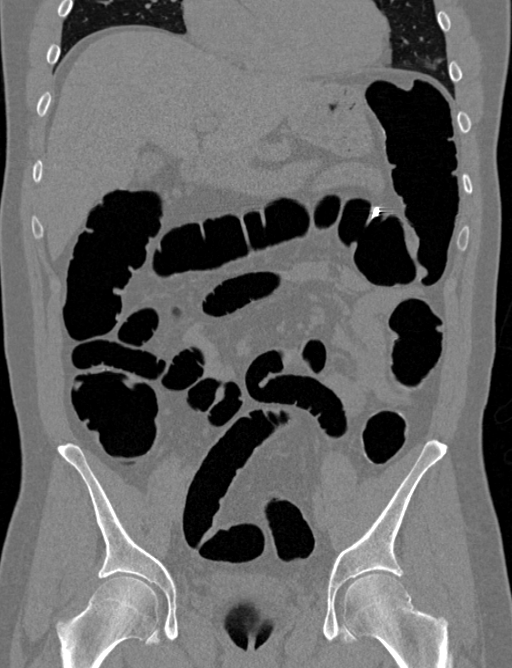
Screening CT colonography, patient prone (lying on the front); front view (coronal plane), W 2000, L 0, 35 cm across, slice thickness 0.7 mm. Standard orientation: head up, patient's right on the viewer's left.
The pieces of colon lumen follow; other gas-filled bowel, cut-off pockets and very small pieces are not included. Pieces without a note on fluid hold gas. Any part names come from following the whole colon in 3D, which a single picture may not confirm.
Positions are pixels; a box gives two corners and an outline is an SVG path.
The open lumen of the colon shows in 14 places.
Transverse colon near the right colic (hepatic) flexure, on the patient's right, at outline M114 191L155 193L161 212L159 227L153 236L147 237L143 262L137 268L128 264L130 276L126 283L111 289L119 296L121 306L111 329L76 339L69 334L63 313L70 262L79 236L94 232L87 226L88 216Z: 3.9 cm wide. Upper cecum or lowest ascending colon, on the patient's right, at x1=72 y1=372 x2=157 y2=456: 4.0 cm wide. Transverse colon, on the patient's right, at x1=154 y1=215 x2=247 y2=275: 3.0 cm wide. Sigmoid colon, near the midline, at outline M259 410L268 421L270 412L278 420L283 412L286 420H278L277 424L270 421L273 429L252 449L242 466L235 469L225 492L217 500L218 508L211 516L210 526L192 547L183 522L190 486L210 450L226 432L240 418L250 419V413Z: 2.3 cm wide. Sigmoid colon, near the midline, at x1=199 y1=524 x2=263 y2=562: 2.5 cm wide. Rectum, near the midline, at x1=228 y1=618 x2=247 y2=648: 0.8 cm wide. Transverse colon, near the midline, at outline M283 198L292 200L304 208L308 218L305 231L300 235L269 243L261 248L252 247L244 216L252 212L258 213L261 226L264 228L266 226L265 208Z: 2.6 cm wide. Rectum, near the midline, at x1=255 y1=630 x2=269 y2=647: 0.6 cm wide. Sigmoid colon, near the midline, at x1=266 y1=501 x2=313 y2=559: 2.6 cm wide. Transverse colon, on the patient's left, at x1=315 y1=196 x2=339 y2=226: 1.5 cm wide. Transverse colon, on the patient's left, at outline M355 199L369 204L365 227L376 216L381 215V222L389 216L397 218L405 249L414 266V277L407 283L375 284L358 268L354 257L358 242L353 240L347 244L339 235L344 208L348 201Z: 3.5 cm wide, gas, with bright residue at its wall. Sigmoid-descending junction, on the patient's left, at x1=363 y1=412 x2=404 y2=462: 2.6 cm wide. Left colic (splenic) flexure running into the transverse colon, on the patient's left, at outline M416 80L435 88L447 103L452 136L446 140L453 142L456 160L450 174L456 178L457 210L444 268L431 284L422 281L429 273L418 259L420 237L405 213L404 198L394 188L392 170L397 166L388 159L386 131L366 97L374 82L391 83L409 91Z: 4.5 cm wide. Descending colon, on the patient's left, at x1=389 y1=299 x2=441 y2=385: 2.9 cm wide.